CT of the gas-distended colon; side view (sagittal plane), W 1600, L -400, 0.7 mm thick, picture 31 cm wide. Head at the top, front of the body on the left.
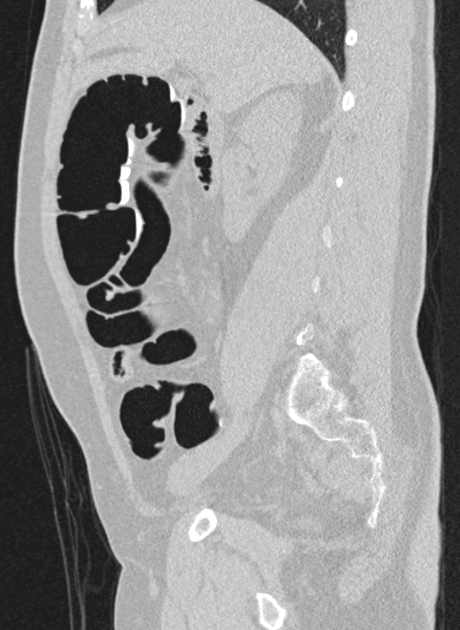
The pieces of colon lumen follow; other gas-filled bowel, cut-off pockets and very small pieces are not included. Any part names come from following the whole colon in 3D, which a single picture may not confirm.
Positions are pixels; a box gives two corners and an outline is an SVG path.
Position: supine (lying on the back), as the fluid layers on the back side.
The plane lies 4 cm right of the midline. Colon lumen: 2 pieces.
Transverse colon running into the hepatic flexure at outline M128 74L141 77L144 86L150 77L164 81L169 102L183 105L184 121L176 131L182 149L175 163L158 161L147 147L162 127L153 130L147 122L145 136L138 137L135 124L127 125L124 135L133 144L128 197L104 208L137 212L140 230L126 239L129 249L119 252L105 274L83 285L69 272L57 218L84 219L100 210L59 207L61 146L88 88Z: 4.6 cm wide, fluid fills about 5%, tagged bright, near 720 HU, fluid at x1=180 y1=105 x2=185 y2=125, x1=117 y1=139 x2=133 y2=203 and x1=135 y1=212 x2=141 y2=234. Sigmoid colon at outline M160 381L182 387L199 383L208 388L212 394L208 411L214 413L217 425L200 443L190 447L179 444L175 434L176 407L185 391L183 388L174 391L168 411L151 422L153 427L163 429V439L153 444L158 451L144 458L133 451L132 441L122 425L121 406L128 392L145 386L158 391L162 386Z: 2.6 cm wide, no fluid.